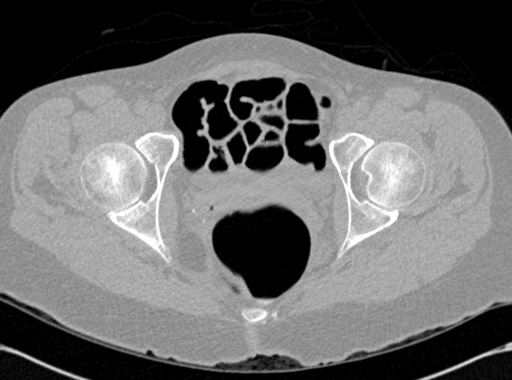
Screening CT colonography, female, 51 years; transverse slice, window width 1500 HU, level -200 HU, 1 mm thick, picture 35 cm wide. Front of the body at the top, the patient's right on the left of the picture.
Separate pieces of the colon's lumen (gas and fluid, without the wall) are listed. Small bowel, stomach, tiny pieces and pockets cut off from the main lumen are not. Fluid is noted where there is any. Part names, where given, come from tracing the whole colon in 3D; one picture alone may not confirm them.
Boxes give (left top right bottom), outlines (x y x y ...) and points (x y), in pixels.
The fluid lies against the posterior wall of the bowel, so the patient is supine (face up).
Level: about 15 cm below the iliac crests. One piece of colon lumen.
| Part | Side | Place | Width | Content |
| --- | --- | --- | --- | --- |
| rectum near the sigmoid colon | near the midline | (213 207 309 308) | 5.3 cm | 5% of it is fluid, not tagged, about 40 HU, up to 14 mm deep, fluid at (241 289 281 308) |